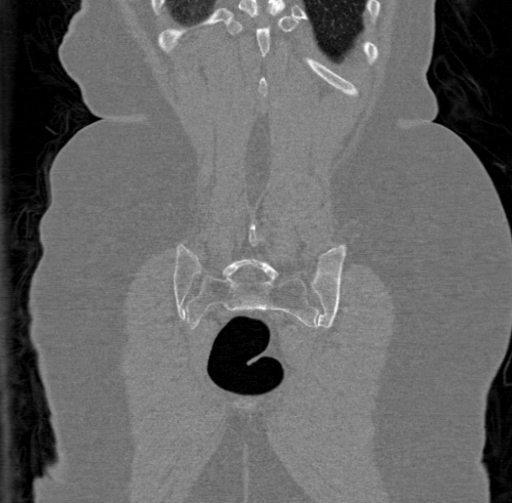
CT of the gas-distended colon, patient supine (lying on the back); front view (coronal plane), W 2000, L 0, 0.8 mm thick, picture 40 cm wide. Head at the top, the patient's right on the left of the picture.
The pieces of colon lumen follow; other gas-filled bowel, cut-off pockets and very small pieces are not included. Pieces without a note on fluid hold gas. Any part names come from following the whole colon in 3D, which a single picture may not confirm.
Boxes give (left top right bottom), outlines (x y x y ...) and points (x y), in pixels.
One piece of colon lumen.
Colon, near the midline, at (208 317 282 393): 3.3 cm wide.